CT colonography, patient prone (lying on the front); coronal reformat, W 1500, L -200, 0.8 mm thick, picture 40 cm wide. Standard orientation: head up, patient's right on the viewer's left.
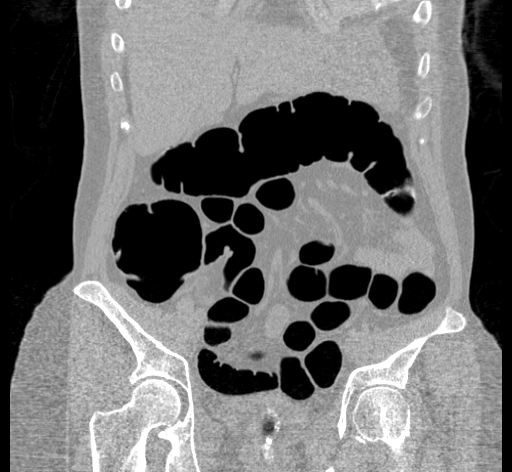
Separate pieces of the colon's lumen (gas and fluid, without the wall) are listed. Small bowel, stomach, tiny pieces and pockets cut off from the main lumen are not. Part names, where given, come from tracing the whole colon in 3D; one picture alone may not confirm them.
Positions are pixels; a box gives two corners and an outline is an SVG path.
The open lumen of the colon shows in 4 places.
Upper cecum or lowest ascending colon, on the patient's right, at x1=113 y1=200 x2=201 y2=302: 5.4 cm wide, filled with gas. Transverse colon, across the midline, at outline M315 92L343 97L348 105L364 102L378 123L389 126L415 190L407 211L390 206L385 196L392 192L379 193L366 178L377 161L360 171L351 163L352 151L343 161L322 155L294 171L260 178L239 197L187 194L181 180L178 193L166 188L162 175L160 183L153 179V165L170 149L184 143L195 147L213 129L233 130L242 154L239 127L250 113L271 106L278 112L289 102L293 114V100Z: 4.9 cm wide, almost all gas. Sigmoid colon, on the patient's left, at x1=305 y1=341 x2=341 y2=387: 2.6 cm wide, gas-filled, no fluid. Sigmoid colon, on the patient's left, at x1=399 y1=272 x2=434 y2=313: 2.4 cm wide, no fluid.